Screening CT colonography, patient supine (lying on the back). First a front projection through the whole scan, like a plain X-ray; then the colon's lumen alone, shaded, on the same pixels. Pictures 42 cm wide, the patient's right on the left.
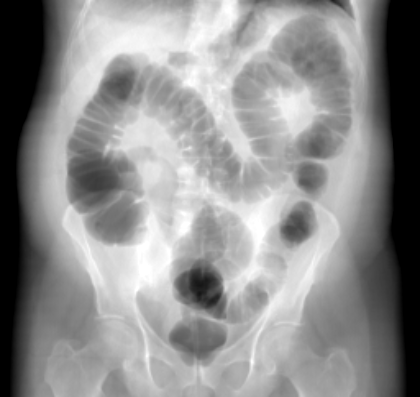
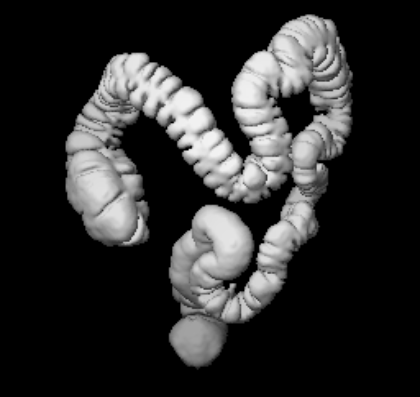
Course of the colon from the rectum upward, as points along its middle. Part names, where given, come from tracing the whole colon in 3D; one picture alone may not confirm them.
Positions are pixels; a box gives two corners and an outline is an SVG path.
Rectum: (x=206, y=359), (x=206, y=330), (x=206, y=294), (x=194, y=287).
Rectosigmoid region: (x=194, y=287), (x=206, y=287), (x=186, y=271).
Sigmoid colon: (x=186, y=271), (x=204, y=245), (x=210, y=221), (x=235, y=239), (x=217, y=264), (x=201, y=281), (x=222, y=306), (x=257, y=298), (x=276, y=271), (x=284, y=239), (x=305, y=220).
Sigmoid-descending junction: (x=305, y=220), (x=296, y=234), (x=303, y=206), (x=313, y=189).
Descending colon: (x=313, y=189), (x=309, y=176), (x=307, y=148), (x=327, y=146), (x=338, y=114), (x=330, y=79), (x=320, y=50).
Left colic (splenic) flexure: (x=320, y=50), (x=299, y=43), (x=293, y=63).
Transverse colon: (x=293, y=63), (x=263, y=76), (x=253, y=110), (x=271, y=145), (x=262, y=177), (x=227, y=175), (x=204, y=145), (x=185, y=113), (x=155, y=90), (x=147, y=84).
Hepatic flexure: (x=147, y=84), (x=122, y=81), (x=117, y=96).
Ascending colon: (x=117, y=96), (x=100, y=126), (x=88, y=162).
Cecum-ascending junction: (x=88, y=162), (x=90, y=183).
Cecum: (x=90, y=183), (x=110, y=206).
Centerline length 157 cm. It holds 1,860 mL of gas and 50 mL of fluid. Most fluid lies in the rectum (20 mL). The lumen is widest in the cecum (4.4 cm). Above the top of the iliac crests, the splenic flexure rises 15 cm and the hepatic flexure 10 cm.